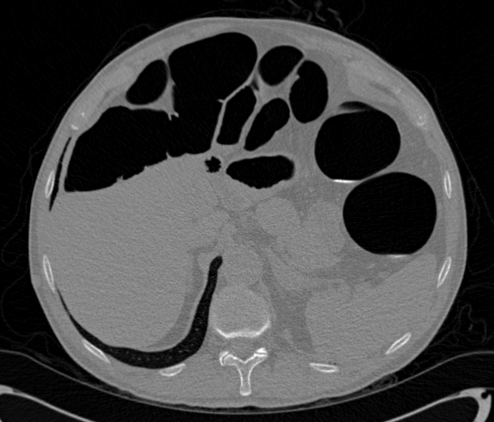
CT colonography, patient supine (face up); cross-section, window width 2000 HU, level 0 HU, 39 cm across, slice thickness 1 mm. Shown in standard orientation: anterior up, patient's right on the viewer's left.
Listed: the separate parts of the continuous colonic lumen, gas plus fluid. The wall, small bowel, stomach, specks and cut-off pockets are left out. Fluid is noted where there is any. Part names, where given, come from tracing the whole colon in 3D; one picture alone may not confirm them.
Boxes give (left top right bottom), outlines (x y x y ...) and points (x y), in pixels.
Height: about 16 cm above the iliac crests. 4 separate pieces of colon lumen.
1. Colonic loop, on the patient's right: outline (224 33 248 37 255 46 256 58 244 81 216 100 221 105 206 150 176 156 166 151 165 158 145 164 126 178 122 174 117 176 107 186 65 189 78 138 109 108 163 111 170 121 172 115 178 118 170 55 180 47); 5.0 cm wide.
2. Colonic loop, on the patient's right: (127 60 166 103); 2.2 cm wide.
3. Colonic loop, on the patient's left: (315 102 399 183); 5.2 cm wide; under 5% fluid, tagged bright, near 600 HU, up to 4 mm deep, fluid at (339 179 354 183).
4. Colonic loop, on the patient's left: (343 173 435 259); 6.3 cm wide; a little fluid, about 120 HU, up to 5 mm deep, fluid at (382 253 406 259).
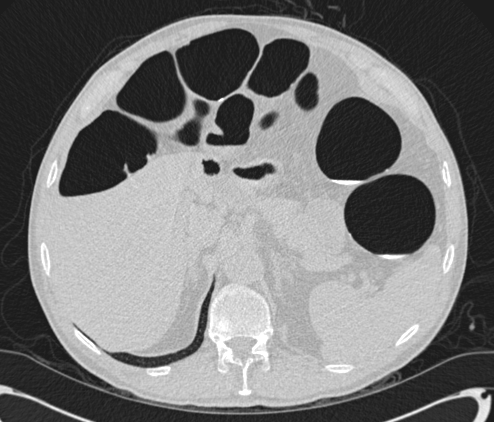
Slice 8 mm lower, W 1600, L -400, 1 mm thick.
7 separate pieces of colon lumen.
1. Colonic loop, on the patient's right: outline (107 110 148 130 155 140 154 152 147 152 146 162 134 171 125 162 122 168 125 177 110 187 63 195 60 180 75 139); 4.4 cm wide.
2. Colonic loop, on the patient's right: (117 51 184 121); 4.2 cm wide.
3. Colonic loop, near the midline: (176 29 258 99); 4.9 cm wide.
4. Colonic loop, on the patient's right: (178 121 198 144); 1.4 cm wide.
5. Colonic loop, on the patient's right: (196 101 207 114); 0.9 cm wide.
6. Colonic loop, on the patient's left: (316 97 400 184); 5.9 cm wide; a little fluid, tagged bright, near 810 HU, up to 5 mm deep, fluid at (332 179 358 184).
7. Colonic loop, on the patient's left: (345 175 434 259); 6.3 cm wide; a little fluid, contrast-tagged, about 340 HU, up to 5 mm deep, fluid at (379 253 406 259).
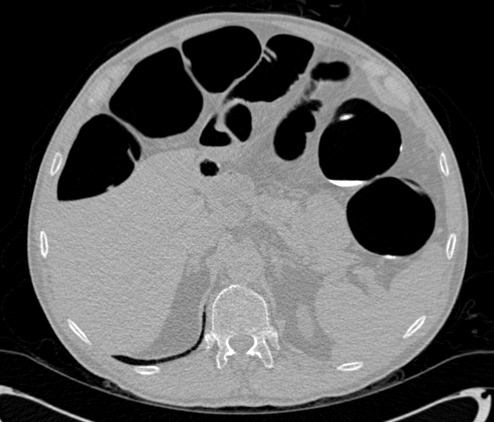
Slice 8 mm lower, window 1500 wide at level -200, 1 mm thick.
7 separate pieces of colon lumen.
1. Colonic loop, on the patient's right: (58 114 139 199); 4.5 cm wide.
2. Colonic loop, on the patient's right: (110 48 202 137); 5.8 cm wide.
3. Colonic loop, near the midline: (183 26 260 91); 4.2 cm wide.
4. Colonic loop, on the patient's left: outline (312 101 317 101 319 105 316 104 316 109 310 110 314 119 314 126 312 130 304 132 305 142 301 153 292 159 281 157 277 153 274 144 278 127 292 111 304 103 307 104); 2.4 cm wide.
5. Colonic loop, on the patient's left: (312 62 348 79); 1.4 cm wide.
6. Colonic loop, on the patient's left: (319 99 400 185); 4.9 cm wide; under 5% fluid, contrast-tagged, about 1080 HU, up to 5 mm deep, fluid at (330 179 362 185).
7. Colonic loop, on the patient's left: (347 177 434 259); 5.8 cm wide; a little fluid, tagged (220 HU), up to 5 mm deep, fluid at (382 254 400 259).